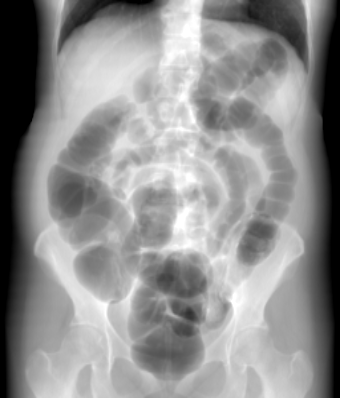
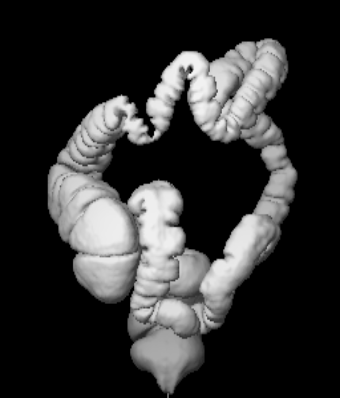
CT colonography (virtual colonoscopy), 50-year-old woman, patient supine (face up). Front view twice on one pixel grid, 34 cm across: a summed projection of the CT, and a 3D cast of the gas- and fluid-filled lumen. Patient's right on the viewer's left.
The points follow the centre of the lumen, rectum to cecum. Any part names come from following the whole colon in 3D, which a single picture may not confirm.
Boxes give (left top right bottom), outlines (x y x y ...) and points (x y), in pixels.
Rectum: (172 388) to (182 355) to (173 342) to (159 330).
Rectosigmoid region: (159 330) to (167 298) to (185 298).
Sigmoid colon: (185 298) to (182 271) to (197 274) to (163 271) to (144 262) to (150 232) to (153 207) to (159 199) to (159 233) to (158 270) to (142 298) to (168 316) to (186 326) to (203 310) to (218 311) to (219 284) to (241 254) to (260 225) to (263 229).
Sigmoid-descending junction: (263 229) to (249 255) to (260 226) to (272 212).
Descending colon: (272 212) to (284 180) to (275 146) to (252 122) to (221 116) to (207 91) to (229 73) to (240 65).
Left colic (splenic) flexure: (240 65) to (270 50) to (271 68) to (267 76).
Transverse colon: (267 76) to (245 105) to (221 133) to (202 103) to (198 64) to (172 82) to (161 119) to (147 140).
Hepatic flexure: (147 140) to (125 109) to (103 126).
Ascending colon: (103 126) to (88 146) to (80 170) to (67 199) to (82 204).
Cecum-ascending junction: (82 204) to (103 226).
Cecum: (103 226) to (114 262) to (111 270).
The colon measures 192 cm along its middle. Lumen volume: 1,920 mL gas, under 10 mL fluid. The lumen is widest in the cecum (5.2 cm). The splenic flexure is 16 cm and the hepatic flexure 10 cm above the iliac crests.